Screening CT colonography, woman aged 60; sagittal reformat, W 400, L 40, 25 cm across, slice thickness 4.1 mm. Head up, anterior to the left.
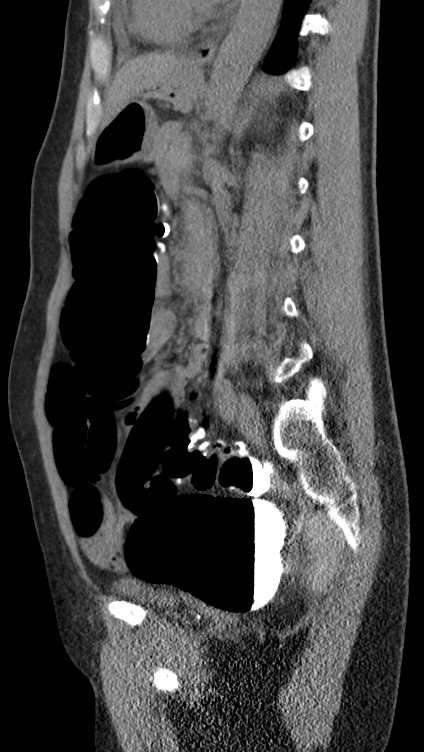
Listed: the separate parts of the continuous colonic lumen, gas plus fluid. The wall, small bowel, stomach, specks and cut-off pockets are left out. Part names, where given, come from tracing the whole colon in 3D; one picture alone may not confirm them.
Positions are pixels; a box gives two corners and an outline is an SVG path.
Position: supine (lying on the back), as the fluid layers on the back side.
The plane lies 3 cm left of the midline. Colon lumen: 4 pieces.
1. Transverse colon near the hepatic flexure: x1=61 y1=173 x2=163 y2=400; 4.8 cm wide; gas, with bright residue at its wall.
2. Stretch from the ascending colon to the cecum: x1=126 y1=496 x2=284 y2=610; 6.0 cm wide; 20% of it is fluid, contrast-tagged, about 1010 HU, up to 23 mm deep, fluid at x1=245 y1=500 x2=284 y2=609.
3. Sigmoid colon: outline M180 422L187 427L184 433L185 438L197 437L190 448L184 449L185 452L188 455L197 452L200 458L212 460L211 483L203 488H199L193 483L195 471L192 467L183 474H172L164 469L166 455L175 447L174 442L171 440L173 427Z; 1.4 cm wide; fluid fills about 5%, contrast-tagged, about 540 HU, up to 8 mm deep, fluid at x1=185 y1=437 x2=197 y2=448.
4. Sigmoid colon: x1=221 y1=459 x2=267 y2=491; 1.5 cm wide; 50% of it is fluid, tagged bright, near 1130 HU, up to 13 mm deep, fluid at x1=246 y1=459 x2=267 y2=491.